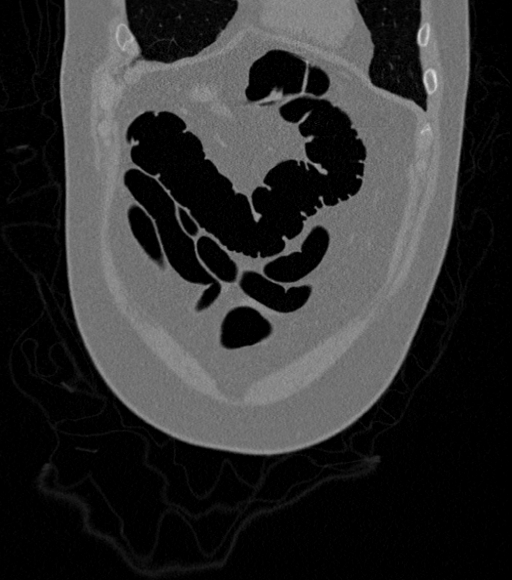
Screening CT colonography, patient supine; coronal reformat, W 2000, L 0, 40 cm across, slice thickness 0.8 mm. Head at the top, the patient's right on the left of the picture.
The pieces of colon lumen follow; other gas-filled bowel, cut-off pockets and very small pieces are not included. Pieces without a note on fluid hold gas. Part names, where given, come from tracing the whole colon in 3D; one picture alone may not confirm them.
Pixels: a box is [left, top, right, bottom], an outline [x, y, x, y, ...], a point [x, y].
Colon lumen: 4 pieces.
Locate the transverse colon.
Across the midline, outline [303, 97, 326, 100, 346, 115, 364, 148, 364, 159, 357, 160, 362, 174, 355, 174, 361, 181, 346, 199, 337, 197, 332, 205, 319, 195, 321, 206, 314, 205, 314, 213, 300, 210, 305, 217, 300, 231, 291, 238, 282, 235, 284, 246, 276, 253, 261, 256, 258, 250, 254, 257, 230, 250, 174, 198, 159, 172, 152, 174, 132, 159, 139, 140, 128, 139, 131, 124, 147, 112, 171, 113, 184, 123, 182, 133, 199, 140, 203, 159, 231, 183, 235, 195, 246, 198, 258, 222, 262, 214, 252, 195, 257, 188, 272, 189, 264, 180, 278, 164, 301, 161, 307, 171, 309, 164, 328, 173, 307, 155, 306, 143, 315, 136, 300, 131, 312, 111, 297, 121, 280, 112], 3.9 cm wide; near the midline, [246, 50, 305, 100], 2.8 cm wide; on the patient's left, [306, 68, 328, 95], 1.6 cm wide.
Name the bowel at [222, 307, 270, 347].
Sigmoid colon, 3.0 cm wide.